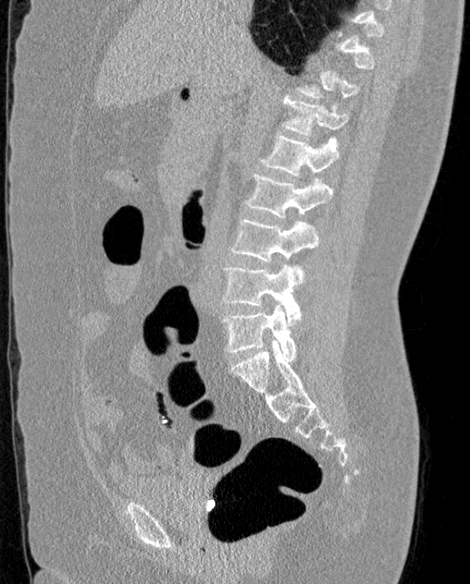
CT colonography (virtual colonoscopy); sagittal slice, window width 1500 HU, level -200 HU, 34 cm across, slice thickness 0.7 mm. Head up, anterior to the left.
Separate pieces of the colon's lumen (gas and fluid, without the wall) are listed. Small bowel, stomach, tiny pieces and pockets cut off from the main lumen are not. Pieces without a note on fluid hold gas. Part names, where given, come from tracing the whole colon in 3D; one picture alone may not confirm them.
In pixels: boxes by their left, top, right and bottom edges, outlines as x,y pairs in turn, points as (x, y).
Patient prone: fluid settles along the front wall.
The plane lies 1 cm right of the midline. The open lumen of the colon shows in 6 places.
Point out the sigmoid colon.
Outline (175,287,186,289,187,299,196,314,197,331,191,342,182,343,179,340,179,329,165,325,162,328,167,341,165,350,155,353,149,349,144,338,145,320,155,310,162,297), 2.5 cm wide; (l=169, t=362, r=204, b=405), 2.3 cm wide; (l=179, t=425, r=240, b=466), 2.8 cm wide, fluid fills about 15%, not tagged, about 60 HU, up to 13 mm deep, fluid at (l=179, t=437, r=196, b=462); (l=192, t=401, r=212, b=418), 1.0 cm wide.
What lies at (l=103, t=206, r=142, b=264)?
Transverse colon, 2.8 cm wide.
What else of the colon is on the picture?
Rectum, outline (269,438,283,439,309,455,320,470,320,482,307,493,278,485,279,494,303,503,302,513,277,524,268,523,260,531,239,536,236,541,223,541,210,529,212,511,206,509,207,501,217,500,218,495,213,495,223,477,244,463,258,443), 4.5 cm wide, under 5% fluid, contrast-tagged, about 1710 HU, up to 7 mm deep, fluid at (l=206, t=500, r=215, b=509).